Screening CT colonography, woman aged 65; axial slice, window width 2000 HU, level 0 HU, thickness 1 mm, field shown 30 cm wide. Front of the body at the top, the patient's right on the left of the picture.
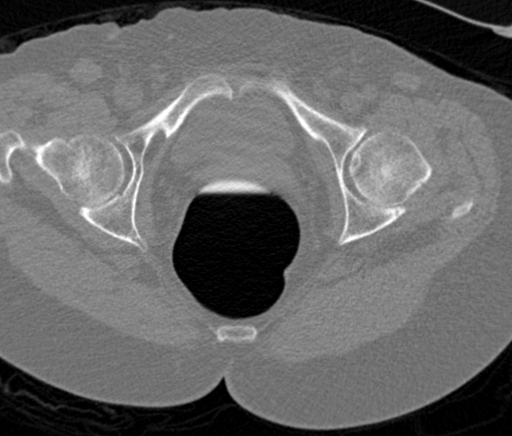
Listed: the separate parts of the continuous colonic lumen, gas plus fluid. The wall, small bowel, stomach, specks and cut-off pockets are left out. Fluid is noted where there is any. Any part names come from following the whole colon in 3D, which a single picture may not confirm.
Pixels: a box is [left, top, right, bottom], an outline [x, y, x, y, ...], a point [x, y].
Patient prone (lying on the front): fluid settles along the anterior wall.
The slice lies about 13 cm below the iliac crests. One piece of colon lumen.
1. Rectum, near the midline: [173, 183, 298, 317]; 6.5 cm wide; fluid fills about 5%, contrast-tagged, about 660 HU, up to 8 mm deep, fluid at [200, 183, 256, 195].